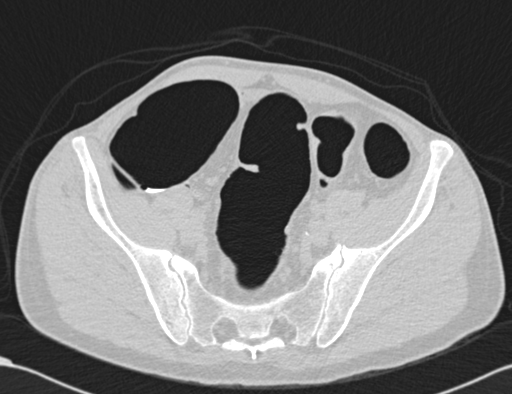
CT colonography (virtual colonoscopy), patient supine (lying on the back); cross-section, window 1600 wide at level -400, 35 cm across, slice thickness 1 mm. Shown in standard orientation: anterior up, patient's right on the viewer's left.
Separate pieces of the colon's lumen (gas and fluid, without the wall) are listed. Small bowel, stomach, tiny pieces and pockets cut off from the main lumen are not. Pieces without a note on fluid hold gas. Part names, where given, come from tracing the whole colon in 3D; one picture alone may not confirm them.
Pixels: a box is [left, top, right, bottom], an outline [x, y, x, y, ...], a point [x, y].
Height: about 8 cm below the top of the iliac crests. Colon lumen: 5 pieces.
Cecum near the ascending colon, on the patient's right, at [110, 80, 238, 188]: 5.7 cm wide, gas, with bright residue at its wall. Cecum, on the patient's right, at [113, 167, 133, 187]: 0.5 cm wide. Sigmoid colon near the rectum, near the midline, at outline [280, 93, 296, 100, 305, 113, 305, 120, 298, 121, 295, 128, 306, 133, 309, 180, 283, 228, 284, 244, 276, 264, 262, 283, 249, 287, 238, 279, 237, 264, 218, 239, 221, 191, 237, 169, 260, 171, 256, 163, 243, 162, 239, 157, 242, 133, 251, 109, 265, 97]: 4.7 cm wide. Sigmoid colon, on the patient's left, at [312, 117, 353, 176]: 2.1 cm wide. Sigmoid colon, on the patient's left, at [364, 123, 408, 177]: 2.8 cm wide.